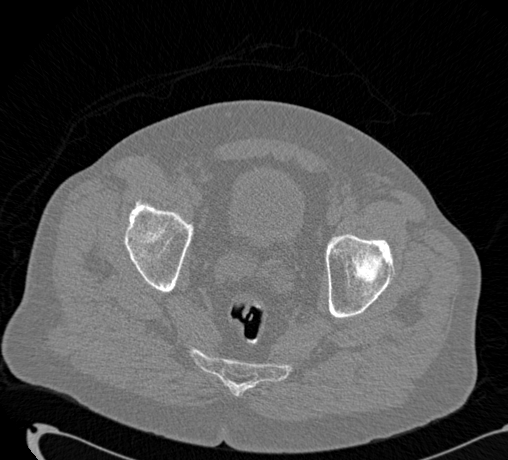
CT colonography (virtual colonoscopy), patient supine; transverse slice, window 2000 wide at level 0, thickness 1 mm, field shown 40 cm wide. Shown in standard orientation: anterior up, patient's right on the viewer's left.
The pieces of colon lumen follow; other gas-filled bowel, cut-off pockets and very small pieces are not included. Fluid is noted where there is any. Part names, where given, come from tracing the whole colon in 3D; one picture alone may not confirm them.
Positions are pixels; a box gives two corners and an outline is an SVG path.
The slice lies about 11 cm below the iliac crests. One piece of colon lumen.
1. Rectum, near the midline: outline M242 307L240 314L243 319L246 318L252 307H254L260 312L259 322L254 337V341H250V338L245 335V323L241 321L238 317H233L231 313L233 308L235 310H238Z; 1.1 cm wide; gas-filled; some tagged residue lies along the wall.
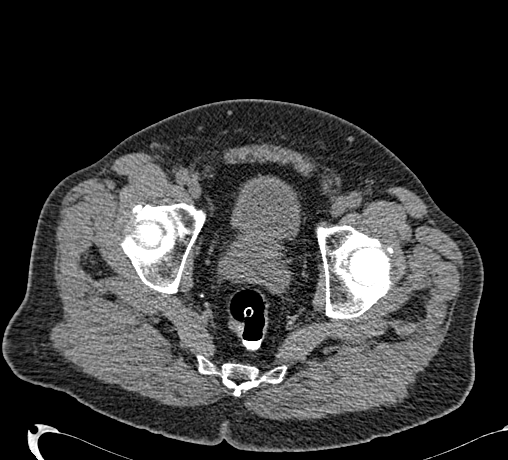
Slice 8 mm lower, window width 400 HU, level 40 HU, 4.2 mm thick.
The open lumen of the colon shows in one place.
1. Rectum, near the midline: outline M244 292L255 294L261 303L260 314L263 321L260 328L261 344L257 348H250L243 344L247 323L246 319L251 318L256 311L251 305H247L241 311L240 316H237L232 308L234 299L238 294Z; 1.4 cm wide; 15% of it is fluid, contrast-tagged, about 1200 HU, up to 9 mm deep, fluid at x1=243 y1=337 x2=261 y2=348.
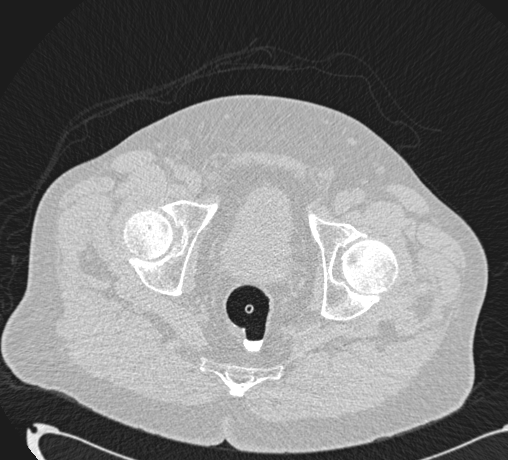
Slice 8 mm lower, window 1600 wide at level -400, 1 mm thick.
The open lumen of the colon shows in one place.
1. Rectum, near the midline: outline M244 286L258 289L268 301L262 344L258 350L246 348V327L236 324L227 312V301L231 293Z; 3.1 cm wide; about 10% fluid, tagged (1420 HU), up to 10 mm deep, fluid at x1=245 y1=338 x2=262 y2=350.